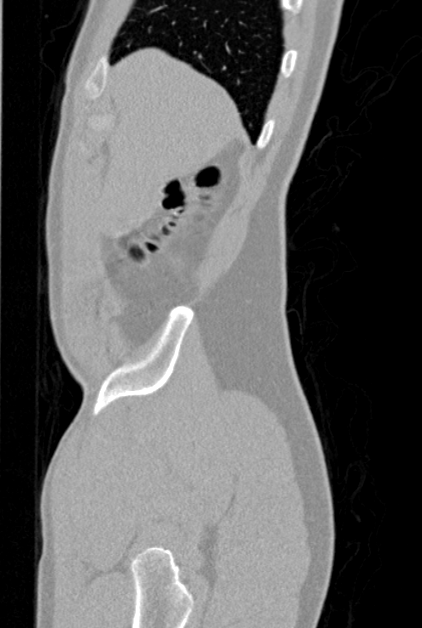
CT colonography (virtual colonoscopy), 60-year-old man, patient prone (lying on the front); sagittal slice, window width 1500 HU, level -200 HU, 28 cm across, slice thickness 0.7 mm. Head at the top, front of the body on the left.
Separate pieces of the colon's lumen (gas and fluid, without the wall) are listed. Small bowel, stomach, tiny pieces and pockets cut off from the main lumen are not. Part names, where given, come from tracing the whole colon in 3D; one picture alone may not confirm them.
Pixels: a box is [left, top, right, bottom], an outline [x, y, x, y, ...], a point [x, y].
The plane lies 12 cm right of the midline. The open lumen of the colon shows in 2 places.
1. Right colic (hepatic) flexure running into the ascending colon: [163, 181, 183, 208]; 0.9 cm wide; no fluid.
2. Right colic (hepatic) flexure: [196, 166, 218, 186]; 1.2 cm wide; filled with gas.